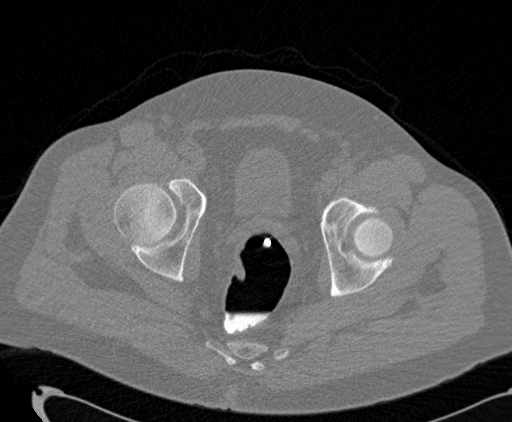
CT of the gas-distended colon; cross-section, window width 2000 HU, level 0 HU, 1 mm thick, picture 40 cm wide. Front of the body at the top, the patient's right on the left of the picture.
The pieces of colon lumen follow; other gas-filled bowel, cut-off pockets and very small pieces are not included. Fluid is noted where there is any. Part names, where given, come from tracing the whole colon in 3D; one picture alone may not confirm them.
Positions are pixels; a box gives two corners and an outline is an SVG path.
Patient supine: fluid settles along the posterior wall.
Level: about 13 cm below the iliac crests. The open lumen of the colon shows in one place.
Rectum, near the midline, at outline M262 235L261 250L270 249L273 238L287 256L289 275L286 284L264 321L242 332L228 333L225 330L228 289L234 277L236 281H244L246 270L240 255L250 238Z: 3.5 cm wide, fluid fills about 20%, tagged (960 HU), up to 19 mm deep, fluid at x1=225 y1=310 x2=270 y2=333.
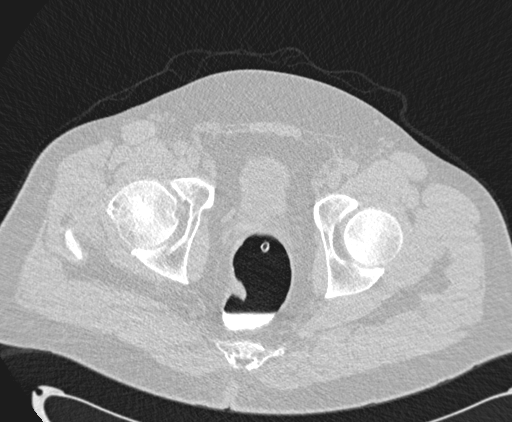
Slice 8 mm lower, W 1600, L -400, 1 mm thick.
One piece of colon lumen.
Rectum, near the midline, at x1=224 y1=236 x2=290 y2=329: 4.2 cm wide, fluid fills about 20%, tagged (910 HU), up to 16 mm deep, fluid at x1=224 y1=310 x2=274 y2=329.
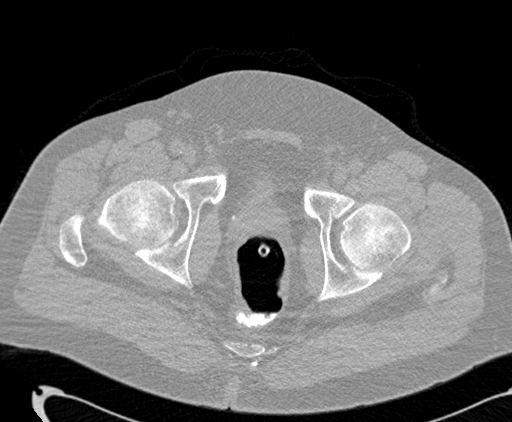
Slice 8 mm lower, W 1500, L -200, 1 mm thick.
One piece of colon lumen.
Rectum, near the midline, at x1=238 y1=238 x2=283 y2=327: 3.4 cm wide, fluid fills about 10%, tagged bright, near 760 HU, up to 13 mm deep, fluid at x1=250 y1=311 x2=278 y2=327.